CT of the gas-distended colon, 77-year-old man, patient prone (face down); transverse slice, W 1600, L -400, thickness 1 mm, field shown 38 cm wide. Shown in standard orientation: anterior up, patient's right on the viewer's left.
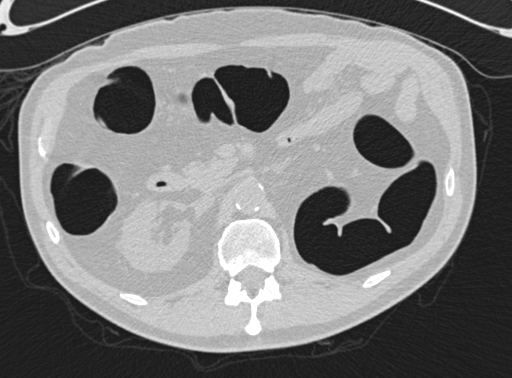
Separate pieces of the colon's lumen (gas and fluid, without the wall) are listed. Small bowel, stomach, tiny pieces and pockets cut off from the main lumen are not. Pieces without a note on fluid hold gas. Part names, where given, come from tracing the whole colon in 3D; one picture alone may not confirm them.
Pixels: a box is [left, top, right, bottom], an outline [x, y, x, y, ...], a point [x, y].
Height: about 12 cm above the top of the iliac crests. The open lumen of the colon shows in 6 places.
| Part | Side | Place | Width |
| --- | --- | --- | --- |
| colon | on the patient's right | [51, 164, 116, 234] | 4.1 cm |
| colon | on the patient's right | [94, 67, 154, 133] | 3.9 cm |
| colon | on the patient's right | outline [204, 78, 212, 79, 217, 86, 231, 115, 231, 123, 223, 121, 212, 111, 206, 121, 198, 116, 192, 94, 195, 85] | 2.1 cm |
| colon | near the midline | [215, 66, 288, 131] | 3.6 cm |
| colon | on the patient's left | outline [422, 162, 433, 168, 434, 194, 408, 244, 343, 274, 323, 270, 302, 257, 294, 228, 299, 208, 311, 195, 330, 187, 346, 195, 345, 210, 321, 223, 334, 225, 338, 237, 345, 225, 361, 219, 376, 220, 390, 234, 391, 227, 378, 215, 380, 200, 394, 181] | 3.4 cm |
| colon | on the patient's left | [354, 116, 412, 167] | 3.0 cm |